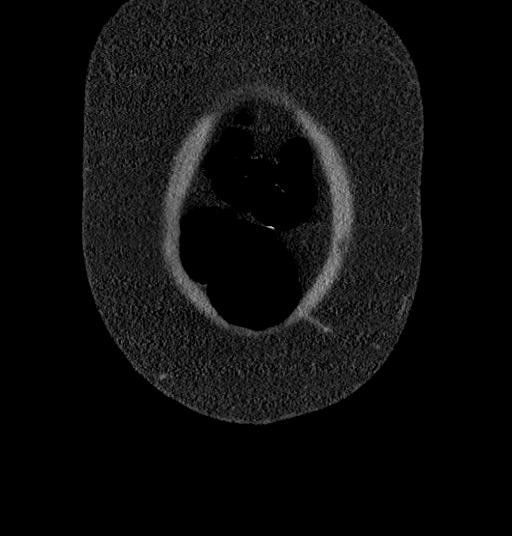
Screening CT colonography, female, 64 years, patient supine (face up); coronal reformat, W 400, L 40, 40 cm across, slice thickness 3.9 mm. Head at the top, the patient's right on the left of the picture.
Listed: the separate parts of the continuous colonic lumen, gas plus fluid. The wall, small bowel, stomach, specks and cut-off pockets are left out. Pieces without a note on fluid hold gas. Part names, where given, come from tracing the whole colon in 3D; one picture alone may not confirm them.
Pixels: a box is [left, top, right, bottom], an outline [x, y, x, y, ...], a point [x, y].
Colon lumen: 3 pieces.
| Part | Side | Place | Width |
| --- | --- | --- | --- |
| loop of colon | across the midline | [183, 210, 297, 325] | 6.1 cm |
| loop of colon | across the midline | outline [233, 133, 244, 135, 249, 142, 247, 152, 230, 157, 250, 160, 241, 175, 243, 179, 249, 178, 256, 161, 266, 162, 274, 179, 269, 188, 283, 196, 288, 190, 279, 181, 280, 165, 306, 174, 314, 195, 308, 204, 307, 217, 301, 219, 298, 215, 294, 225, 278, 228, 254, 215, 253, 207, 245, 210, 215, 190, 210, 159] | 2.5 cm |
| loop of colon | on the patient's left | [283, 141, 306, 169] | 1.7 cm |